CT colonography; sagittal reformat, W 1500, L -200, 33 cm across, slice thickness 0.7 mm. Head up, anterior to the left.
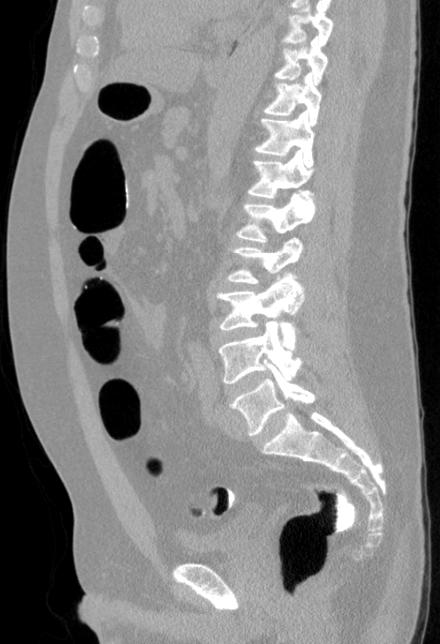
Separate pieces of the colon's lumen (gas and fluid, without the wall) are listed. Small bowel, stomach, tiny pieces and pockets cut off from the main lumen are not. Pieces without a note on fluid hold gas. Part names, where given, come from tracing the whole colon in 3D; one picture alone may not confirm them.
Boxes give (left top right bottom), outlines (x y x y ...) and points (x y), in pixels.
The fluid lies against the posterior wall of the bowel, so the patient is supine.
The plane lies 2 cm left of the midline. The open lumen of the colon shows in 5 places.
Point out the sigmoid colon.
(75 279 123 362), 2.8 cm wide; (100 379 139 438), 2.9 cm wide; (215 489 226 513), 0.6 cm wide, gas, with bright residue at its wall.
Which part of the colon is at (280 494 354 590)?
Rectum, 3.3 cm wide, fluid fills about 20%, tagged (790 HU), up to 22 mm deep, fluid at (326 495 354 532).
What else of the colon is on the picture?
Transverse colon, (70 140 125 232), 4.0 cm wide, gas, with bright residue at its wall.